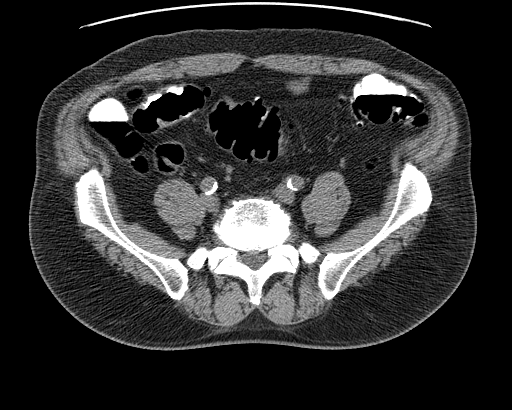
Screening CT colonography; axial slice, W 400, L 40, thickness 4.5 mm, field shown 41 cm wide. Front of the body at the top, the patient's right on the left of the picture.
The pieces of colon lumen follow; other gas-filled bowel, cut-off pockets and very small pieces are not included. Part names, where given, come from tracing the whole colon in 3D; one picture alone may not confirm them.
Boxes give (left top right bottom), outlines (x y x y ...) and points (x y), in pixels.
The fluid lies against the front wall of the bowel, so the patient is prone.
The slice lies about 3 cm below the iliac crests. The open lumen of the colon shows in 5 places.
Cecum, on the patient's right, at outline (103 125 121 125 124 131 128 128 122 135 121 139 124 140 130 135 134 134 140 139 140 147 130 154 124 154 119 148 120 141 116 140 116 136 118 135 105 133 104 131 98 128 99 126): 1.2 cm wide, filled with gas. Cecum, on the patient's right, at (109 99 112 120): 0.3 cm wide, mostly fluid. Sigmoid colon, on the patient's right, at outline (192 88 200 93 202 98 201 103 200 101 184 114 179 112 173 119 166 119 161 113 157 114 154 117 155 126 149 130 143 130 136 125 135 115 138 110 146 115 149 113 148 108 150 104 146 105 149 97 159 95 162 98 168 94 180 97 185 90): 1.7 cm wide, fluid fills about 5%, contrast-tagged, about 720 HU, up to 9 mm deep, fluid at (146 95 160 105). Sigmoid colon, near the midline, at outline (245 104 250 108 259 104 264 110 255 124 259 131 274 111 279 122 275 132 277 138 273 156 271 156 274 147 272 145 264 150 263 156 256 155 258 149 253 146 242 158 234 152 238 142 234 136 227 147 218 141 219 127 212 127 215 114 224 108 231 112): 2.4 cm wide, filled with gas. Sigmoid colon, on the patient's left, at outline (372 74 382 76 389 83 403 88 407 95 412 95 414 102 420 105 421 109 402 114 406 105 391 103 387 117 380 122 371 119 371 111 368 108 364 111 357 104 355 88 363 82 365 77): 2.7 cm wide, 45% of it is fluid, tagged bright, near 830 HU, up to 20 mm deep, fluid at (355 74 409 98).
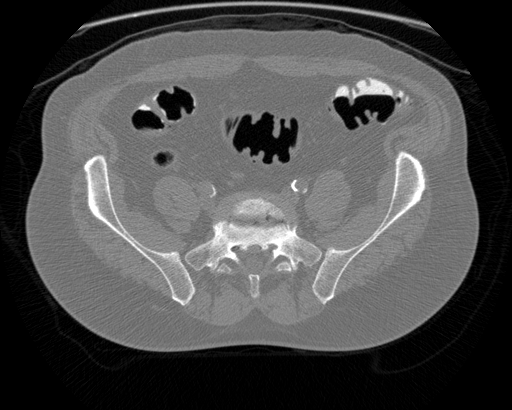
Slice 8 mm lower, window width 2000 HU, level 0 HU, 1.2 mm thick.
Colon lumen: 4 pieces.
Sigmoid colon, on the patient's right, at outline (141 105 146 105 150 107 150 111 159 119 163 126 156 128 143 125 138 128 136 127 133 122 133 116 137 111 137 108): 1.5 cm wide, about 15% fluid, tagged bright, near 830 HU, up to 6 mm deep, fluid at (137 105 150 111). Sigmoid colon, on the patient's right, at outline (174 87 188 93 192 100 192 108 190 112 187 112 185 107 181 105 179 107 180 116 175 119 168 118 166 110 160 105 158 101 158 97 162 91 171 95 175 92): 1.4 cm wide, gas, with bright residue at its wall. Sigmoid colon, near the midline, at outline (264 113 272 116 271 134 275 139 281 133 282 119 284 120 283 127 289 130 291 129 291 120 294 119 296 122 294 142 287 148 287 161 280 160 278 154 274 153 270 162 264 162 265 152 263 149 259 149 256 154 251 155 249 146 238 150 234 144 234 137 242 118 246 115 250 116 250 123 254 125): 2.0 cm wide, gas-filled, no fluid. Sigmoid colon, on the patient's left, at outline (369 78 385 83 394 91 400 91 401 97 392 98 393 108 383 120 378 119 377 110 371 112 365 108 362 112 367 122 364 123 359 116 355 115 353 119 357 125 349 128 336 110 334 96 340 86 346 86 351 89 351 98 347 99 347 103 350 107 352 106 355 103 354 87 359 81): 2.5 cm wide, about 40% fluid, contrast-tagged, about 760 HU, up to 18 mm deep, fluid at (353 78 401 99) and (334 86 351 99).
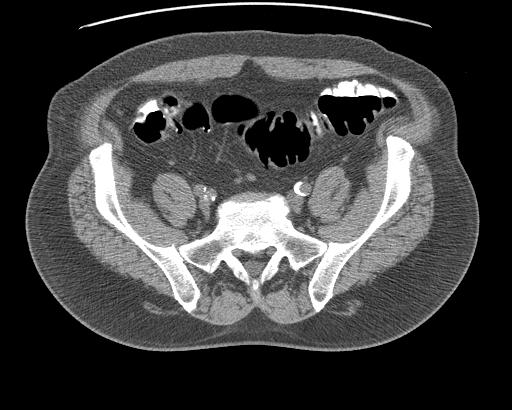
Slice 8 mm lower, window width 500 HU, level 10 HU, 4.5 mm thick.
5 separate pieces of colon lumen.
Sigmoid colon, on the patient's right, at outline (149 102 155 103 162 118 162 123 158 124 159 125 157 129 159 135 151 140 147 140 140 137 135 130 136 124 141 126 145 126 148 124 148 115 144 112 143 109): 1.2 cm wide, fluid fills about 25%, contrast-tagged, about 860 HU, up to 11 mm deep, fluid at (143 102 158 115). Sigmoid colon, on the patient's right, at outline (199 108 205 114 204 120 202 120 201 122 197 121 195 124 189 126 185 123 186 116 189 112): 1.0 cm wide, gas only. Sigmoid colon, near the midline, at (214 98 250 120): 1.7 cm wide, gas only. Sigmoid colon, near the midline, at outline (271 112 273 114 266 126 269 133 276 129 277 119 281 125 286 122 284 116 286 112 294 116 293 126 302 135 306 133 304 137 306 154 303 159 300 159 299 154 295 152 293 154 294 161 291 162 290 155 286 152 283 155 285 164 279 165 270 155 267 155 264 161 260 157 259 148 255 144 251 147 250 136 254 125 266 124 269 118 268 114): 2.2 cm wide, gas-filled, no fluid. Sigmoid colon, on the patient's left, at outline (353 81 364 87 372 86 388 91 393 96 392 102 386 104 385 98 379 97 379 108 370 109 371 119 366 115 361 118 364 125 358 133 353 132 349 121 343 118 341 123 345 130 339 133 330 117 321 110 320 99 324 91 332 90 342 82): 3.0 cm wide, 35% of it is fluid, tagged (740 HU), up to 15 mm deep, fluid at (322 81 393 99).